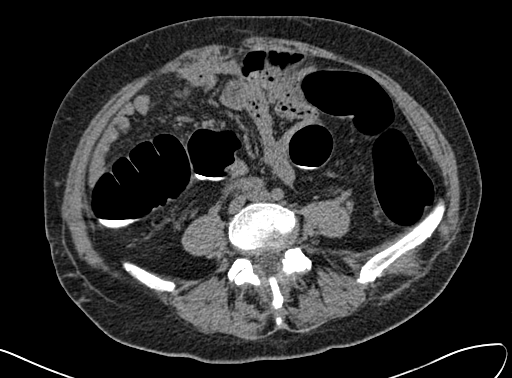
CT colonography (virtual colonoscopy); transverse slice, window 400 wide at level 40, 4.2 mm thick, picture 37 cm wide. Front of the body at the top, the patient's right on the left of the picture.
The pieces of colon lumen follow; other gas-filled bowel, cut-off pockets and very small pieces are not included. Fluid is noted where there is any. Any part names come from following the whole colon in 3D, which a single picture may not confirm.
Positions are pixels; a box gives two corners and an outline is an SVG path.
Position: supine (face up), as the fluid layers on the back side.
Height: about 1 cm below the iliac crests. Colon lumen: 5 pieces.
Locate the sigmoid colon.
On the patient's left, x1=290 y1=126 x2=331 y2=165, 2.7 cm wide, gas-filled; some tagged residue lies along the wall; on the patient's left, x1=305 y1=72 x2=391 y2=131, 3.0 cm wide.
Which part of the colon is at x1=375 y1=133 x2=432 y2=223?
Junction of the sigmoid and descending colon, 3.7 cm wide.
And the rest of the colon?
Ascending colon near the cecum, on the patient's right, outline M161 136L173 137L183 149L188 166L185 183L131 221L105 224L95 211L94 192L98 183L110 175L124 192L114 166L125 159L141 177L131 153L149 143L161 160L163 156L155 144Z, 2.7 cm wide, 5% of it is fluid, tagged (830 HU), up to 7 mm deep, fluid at x1=100 y1=217 x2=132 y2=225.
Cecum, on the patient's right, x1=189 y1=131 x2=237 y2=175, 2.8 cm wide, gas-filled; some tagged residue lies along the wall.